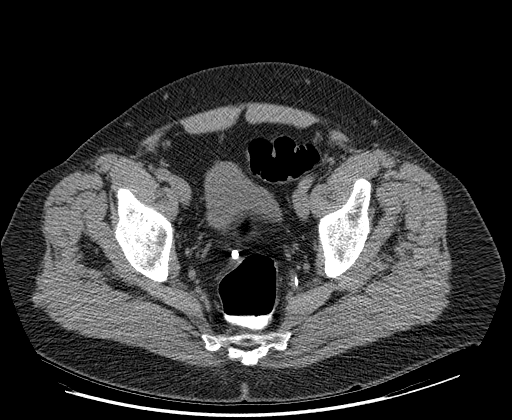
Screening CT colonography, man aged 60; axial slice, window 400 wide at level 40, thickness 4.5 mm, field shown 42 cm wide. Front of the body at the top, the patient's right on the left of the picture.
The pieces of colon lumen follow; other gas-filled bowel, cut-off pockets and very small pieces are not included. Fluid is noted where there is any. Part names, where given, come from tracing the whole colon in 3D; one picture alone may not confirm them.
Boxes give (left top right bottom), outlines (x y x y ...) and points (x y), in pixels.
Patient supine (lying on the back): fluid settles along the posterior wall.
Level: about 12 cm below the top of the iliac crests. 2 separate pieces of colon lumen.
Rectum, near the midline, at (220 257 274 328): 4.2 cm wide, about 20% fluid, tagged (400 HU), up to 15 mm deep, fluid at (225 311 271 328). Sigmoid colon, near the midline, at outline (279 138 287 138 292 141 291 152 293 154 301 151 301 147 309 153 311 151 309 148 311 148 316 152 317 158 312 161 310 167 305 168 295 176 289 173 283 179 271 180 264 177 263 168 259 165 256 169 252 165 251 147 255 143 264 142 270 145 269 156 275 159 278 155 276 140): 1.8 cm wide.